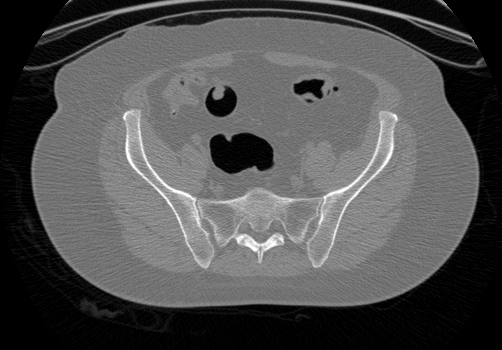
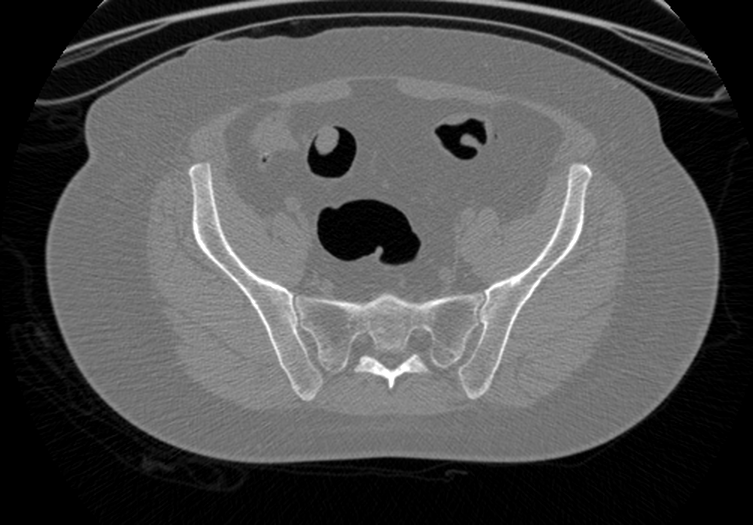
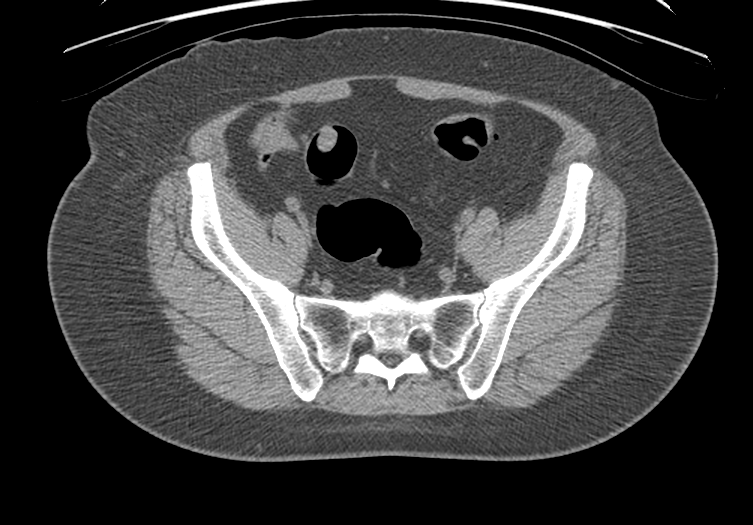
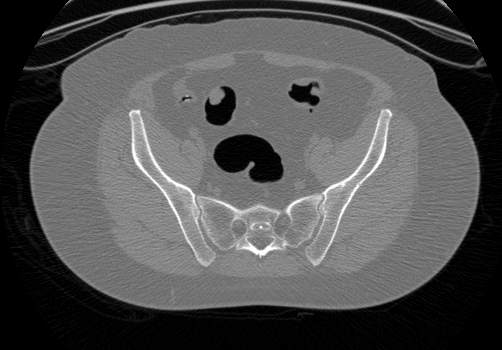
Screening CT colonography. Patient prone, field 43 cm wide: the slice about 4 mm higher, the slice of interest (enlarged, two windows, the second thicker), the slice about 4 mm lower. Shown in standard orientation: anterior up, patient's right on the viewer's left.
The slice lies about 5 cm below the iliac crests.
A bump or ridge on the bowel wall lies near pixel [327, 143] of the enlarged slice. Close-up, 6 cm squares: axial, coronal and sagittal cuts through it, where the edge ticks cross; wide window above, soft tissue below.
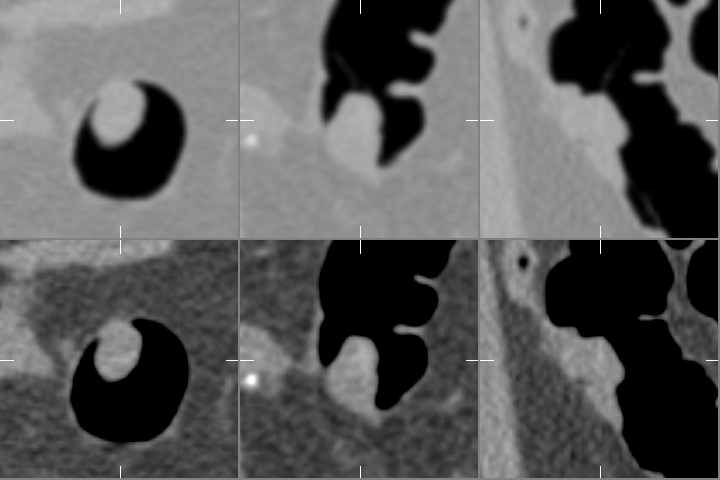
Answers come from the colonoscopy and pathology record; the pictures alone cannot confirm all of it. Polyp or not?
This is a polyp. It was recorded as 19 mm, in the sigmoid colon.
Pathology: tubulovillous adenoma.
The size was measured at pathology. A polyp of 10 mm or more, or three of 6 to 9 mm, falls in C-RADS (2023) category C3.